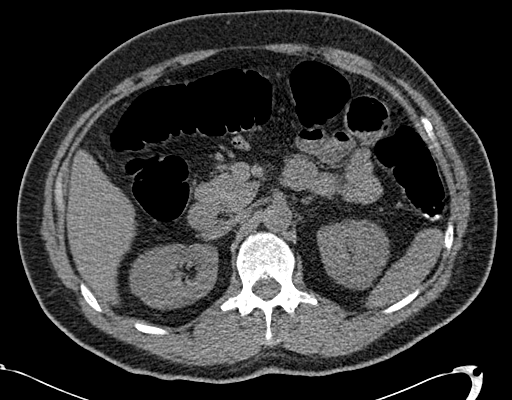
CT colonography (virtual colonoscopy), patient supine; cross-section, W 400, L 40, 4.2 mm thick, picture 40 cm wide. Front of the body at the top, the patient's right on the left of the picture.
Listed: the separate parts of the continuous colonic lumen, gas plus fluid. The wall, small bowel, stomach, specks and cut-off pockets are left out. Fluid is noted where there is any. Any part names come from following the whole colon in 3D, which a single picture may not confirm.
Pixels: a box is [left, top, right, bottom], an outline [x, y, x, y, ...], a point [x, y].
The slice lies about 13 cm above the top of the iliac crests. The open lumen of the colon shows in 4 places.
Loop of colon, on the patient's right, at outline [231, 70, 240, 71, 244, 78, 249, 72, 256, 73, 261, 88, 264, 81, 267, 83, 269, 106, 262, 120, 257, 121, 254, 114, 248, 127, 239, 123, 238, 129, 230, 130, 224, 123, 222, 133, 208, 133, 196, 125, 188, 131, 180, 127, 156, 140, 140, 137, 138, 148, 117, 144, 116, 134, 124, 117, 144, 94, 180, 85, 187, 89, 190, 84]: 4.0 cm wide. Loop of colon, on the patient's right, at [128, 157, 187, 218]: 3.3 cm wide. Loop of colon, on the patient's left, at [291, 64, 348, 122]: 3.8 cm wide. Loop of colon, on the patient's left, at outline [403, 128, 409, 130, 406, 136, 416, 134, 419, 137, 422, 144, 418, 147, 420, 150, 427, 150, 440, 183, 442, 197, 427, 207, 417, 205, 408, 195, 406, 187, 397, 179, 394, 172, 398, 166, 397, 162, 388, 165, 379, 157, 377, 151, 379, 144, 394, 140]: 3.0 cm wide.